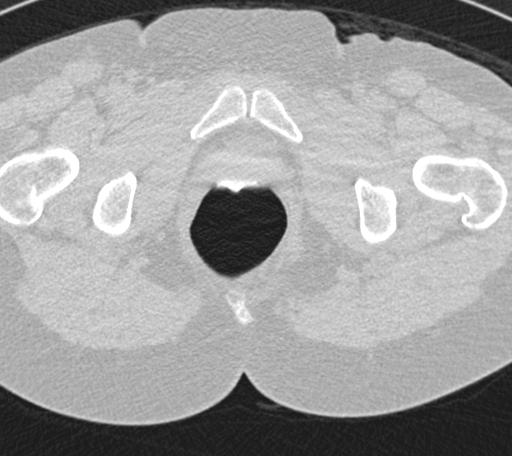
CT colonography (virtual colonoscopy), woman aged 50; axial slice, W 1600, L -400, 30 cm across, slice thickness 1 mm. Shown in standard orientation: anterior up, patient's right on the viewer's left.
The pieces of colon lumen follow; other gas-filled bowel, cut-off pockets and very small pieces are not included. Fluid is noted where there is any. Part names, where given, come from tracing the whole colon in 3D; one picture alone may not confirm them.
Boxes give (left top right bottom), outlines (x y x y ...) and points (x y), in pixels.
The fluid lies against the front wall of the bowel, so the patient is prone.
The slice lies about 16 cm below the top of the iliac crests. Colon lumen: one piece.
| Part | Side | Place | Width | Content |
| --- | --- | --- | --- | --- |
| rectum | near the midline | (191 180 286 275) | 4.9 cm | about 5% fluid, contrast-tagged, about 400 HU, up to 8 mm deep, fluid at (216 180 257 193) |